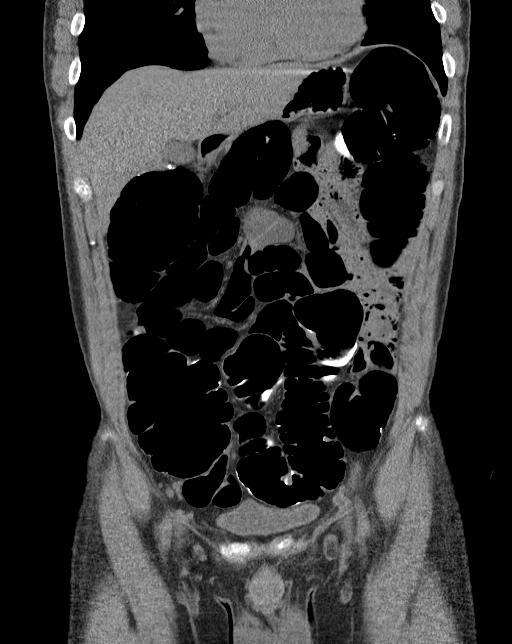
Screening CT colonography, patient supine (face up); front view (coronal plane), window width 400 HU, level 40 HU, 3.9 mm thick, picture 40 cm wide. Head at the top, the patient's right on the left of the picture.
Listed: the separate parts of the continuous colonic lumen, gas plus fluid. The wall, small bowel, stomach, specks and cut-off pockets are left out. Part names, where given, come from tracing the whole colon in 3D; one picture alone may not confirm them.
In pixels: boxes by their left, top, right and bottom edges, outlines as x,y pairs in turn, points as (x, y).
The open lumen of the colon shows in 13 places.
1. Ascending colon, on the patient's right: (l=109, t=171, r=200, b=268); 4.8 cm wide; gas only.
2. Ascending colon, on the patient's right: (l=111, t=263, r=156, b=300); 2.4 cm wide; gas only.
3. Cecum-ascending junction, on the patient's right: outline (142,335,155,337,162,341,167,348,126,369,124,348,130,340); 1.9 cm wide; gas-filled, no fluid.
4. Cecum, on the patient's right: (l=128, t=354, r=232, b=476); 5.3 cm wide; gas only.
5. Sigmoid colon, near the midline: outline (257,335,269,338,277,345,278,350,272,356,276,360,280,355,282,366,275,380,268,387,241,395,238,390,253,378,247,376,234,383,236,378,226,372,225,360,234,355,248,338); 2.8 cm wide; gas-filled; some tagged residue lies along the wall.
6. Sigmoid colon, on the patient's left: outline (288,379,318,383,315,393,327,395,315,403,326,404,319,414,333,436,323,434,321,440,339,444,337,461,344,467,334,486,320,483,315,496,279,505,255,495,237,468,262,449,277,447,286,469,278,481,289,488,293,476,304,478,290,464,295,455,284,449,299,442,284,441,281,435,288,431,280,431,277,422,290,391); 3.1 cm wide; gas-filled; some tagged residue lies along the wall.
7. Sigmoid colon, near the midline: (l=243, t=442, r=263, b=453); 0.6 cm wide; gas-filled; some tagged residue lies along the wall.
8. Sigmoid colon, on the patient's left: outline (292,320,294,320,301,330,309,345,302,343,296,343,293,345,299,349,308,351,312,360,305,362,303,365,305,367,313,367,315,376,286,374,287,366,291,367,294,365,292,361,288,361,286,356,286,353,290,350,288,346,291,344,286,335,286,330,292,325); 1.3 cm wide; gas-filled, no fluid.
9. Sigmoid colon, on the patient's left: outline (337,291,349,292,356,298,361,308,361,319,351,356,343,365,327,366,322,361,323,353,320,349,335,347,321,341,316,329,306,326,294,308,308,297); 3.7 cm wide; gas-filled; some tagged residue lies along the wall.
10. Sigmoid colon near the descending colon, on the patient's left: (l=332, t=372, r=395, b=449); 3.3 cm wide; gas only.
11. Splenic flexure running into the transverse colon, on the patient's left: (l=344, t=48, r=439, b=161); 3.6 cm wide; gas-filled; some tagged residue lies along the wall.
12. Descending colon, on the patient's left: (l=361, t=156, r=427, b=237); 4.1 cm wide; gas only.
13. Descending colon, on the patient's left: (l=375, t=240, r=401, b=259); 1.4 cm wide; gas only.